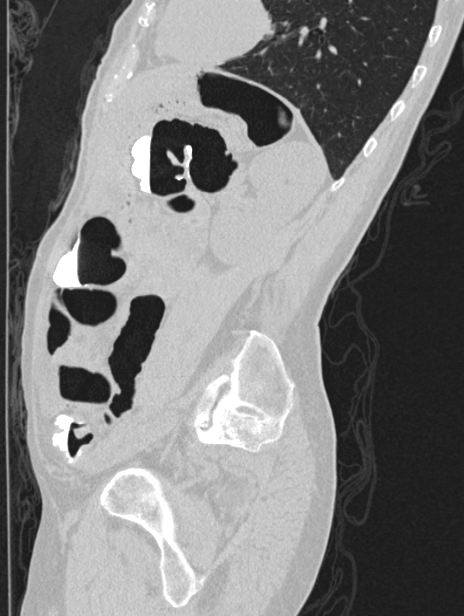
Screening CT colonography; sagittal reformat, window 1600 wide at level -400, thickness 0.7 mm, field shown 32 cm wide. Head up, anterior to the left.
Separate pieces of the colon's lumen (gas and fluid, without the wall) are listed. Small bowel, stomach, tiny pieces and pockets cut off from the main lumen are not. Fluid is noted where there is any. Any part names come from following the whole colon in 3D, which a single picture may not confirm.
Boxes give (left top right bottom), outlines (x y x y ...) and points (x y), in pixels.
The fluid lies against the front wall of the bowel, so the patient is prone (lying on the front).
The plane lies 6 cm left of the midline. Colon lumen: 4 pieces.
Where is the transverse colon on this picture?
Outline (99 217 108 220 118 235 119 243 110 249 109 254 124 262 123 273 108 284 57 284 53 275 59 261 72 250 87 221), 2.9 cm wide, fluid fills about 25%, tagged (1100 HU), up to 20 mm deep, fluid at (53 238 82 285); (169 196 193 211), 1.1 cm wide.
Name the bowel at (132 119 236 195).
Splenic flexure, 2.7 cm wide, about 15% fluid, tagged bright, near 2270 HU, up to 14 mm deep, fluid at (132 136 152 192) and (186 145 192 161).
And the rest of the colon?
Sigmoid colon, outline (62 417 69 418 71 419 72 423 78 425 74 426 71 429 76 439 82 439 89 433 92 436 87 443 80 444 74 455 72 456 67 456 61 449 61 447 53 442 53 437 55 434 63 430 56 423 57 420), 1.2 cm wide, 60% of it is fluid, tagged (1090 HU), up to 14 mm deep, fluid at (53 417 72 456).